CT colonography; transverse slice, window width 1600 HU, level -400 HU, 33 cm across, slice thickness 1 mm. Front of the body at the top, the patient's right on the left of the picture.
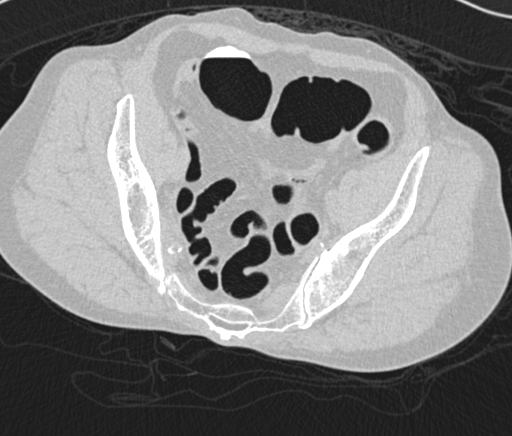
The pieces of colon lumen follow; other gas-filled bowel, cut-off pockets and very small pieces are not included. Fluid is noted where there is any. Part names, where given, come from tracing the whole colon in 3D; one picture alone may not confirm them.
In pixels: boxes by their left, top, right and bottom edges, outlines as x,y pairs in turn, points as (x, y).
Patient prone (face down): fluid settles along the anterior wall.
The slice lies about 8 cm below the top of the iliac crests. The open lumen of the colon shows in 5 places.
Transverse colon, near the midline, at (l=200, t=47, r=271, b=120): 3.6 cm wide, 10% of it is fluid, tagged bright, near 1160 HU, up to 8 mm deep, fluid at (l=205, t=47, r=249, b=59). Sigmoid colon near the rectum, near the midline, at outline (257,236,266,239,269,244,269,254,262,262,243,267,241,272,246,277,253,273,260,273,266,277,267,281,252,295,236,297,224,289,222,270,236,253,245,248,251,239): 1.5 cm wide. Transverse colon, on the patient's left, at (l=272, t=77, r=370, b=142): 3.6 cm wide. Sigmoid colon, on the patient's left, at (l=291, t=214, r=317, b=243): 1.6 cm wide. Sigmoid colon near the descending colon, on the patient's left, at (l=358, t=121, r=387, b=152): 1.6 cm wide.